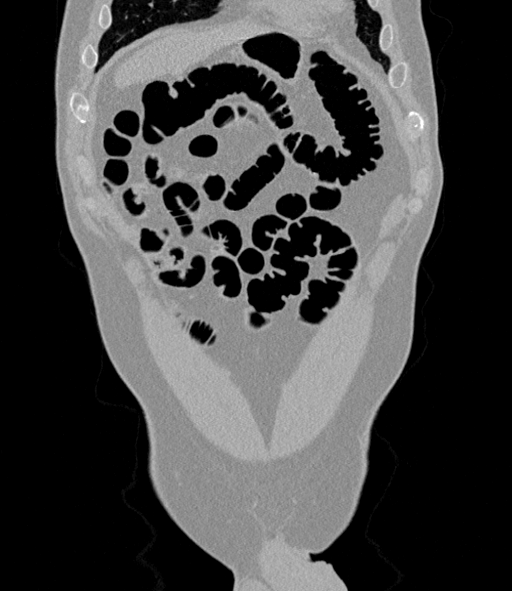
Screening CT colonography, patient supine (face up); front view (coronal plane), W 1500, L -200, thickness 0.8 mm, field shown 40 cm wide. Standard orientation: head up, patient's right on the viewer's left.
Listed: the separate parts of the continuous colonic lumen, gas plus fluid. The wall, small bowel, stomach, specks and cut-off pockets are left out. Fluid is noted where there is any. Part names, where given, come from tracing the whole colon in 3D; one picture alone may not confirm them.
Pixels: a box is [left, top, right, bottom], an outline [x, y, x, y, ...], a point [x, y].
The open lumen of the colon shows in 8 places.
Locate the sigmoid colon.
On the patient's left, outline [306, 217, 316, 217, 336, 226, 350, 243, 322, 253, 322, 235, 316, 234, 312, 242, 315, 254, 292, 258, 308, 266, 306, 276, 299, 281, 299, 292, 282, 294, 280, 299, 284, 303, 280, 308, 257, 311, 264, 321, 255, 325, 251, 322, 251, 314, 257, 310, 249, 302, 248, 285, 255, 279, 263, 282, 266, 273, 273, 279, 273, 271, 283, 277, 287, 274, 283, 268, 271, 263, 271, 257, 280, 254, 274, 246, 279, 238, 289, 242, 290, 225, 296, 223, 301, 228, 300, 220], 2.3 cm wide; on the patient's left, outline [326, 279, 340, 282, 343, 285, 341, 289, 336, 292, 338, 297, 334, 304, 330, 307, 324, 306, 321, 308, 321, 310, 325, 312, 322, 318, 317, 322, 309, 322, 304, 319, 300, 312, 302, 302, 305, 299, 308, 300, 311, 294, 309, 283, 311, 281, 320, 281, 326, 284], 1.8 cm wide; on the patient's left, outline [350, 249, 353, 249, 356, 255, 354, 265, 348, 269, 351, 271, 351, 274, 345, 279, 340, 278, 336, 275, 329, 274, 330, 271, 338, 271, 341, 269, 338, 266, 328, 266, 331, 256, 342, 254], 1.3 cm wide.
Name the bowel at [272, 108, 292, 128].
Transverse colon, 0.7 cm wide.
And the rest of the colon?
Transverse colon running into the right colic (hepatic) flexure, on the patient's right, outline [225, 64, 253, 68, 258, 78, 261, 75, 265, 78, 260, 90, 271, 81, 275, 89, 268, 98, 280, 94, 285, 100, 268, 112, 245, 91, 235, 90, 217, 97, 200, 118, 179, 126, 171, 134, 166, 135, 151, 124, 161, 137, 159, 141, 153, 143, 144, 138, 142, 99, 147, 85, 164, 82, 168, 95, 175, 99, 179, 94, 173, 86, 175, 82, 185, 80, 193, 88, 190, 73, 201, 68, 210, 71, 213, 66], 2.6 cm wide.
Cecum, on the patient's right, outline [195, 322, 198, 322, 199, 327, 203, 323, 205, 328, 208, 326, 208, 329, 211, 330, 210, 334, 203, 342, 199, 338, 192, 335, 190, 331], 1.0 cm wide.
Transverse colon, on the patient's left, [284, 132, 299, 152], 0.7 cm wide.
Transverse colon near the left colic (splenic) flexure, on the patient's left, outline [319, 51, 342, 66, 343, 75, 354, 76, 347, 89, 365, 91, 356, 102, 369, 101, 364, 110, 372, 108, 378, 121, 367, 125, 378, 128, 368, 136, 378, 136, 373, 143, 382, 153, 369, 158, 373, 169, 362, 167, 364, 173, 346, 184, 338, 176, 321, 179, 294, 158, 304, 135, 314, 140, 314, 156, 327, 146, 336, 158, 352, 153, 309, 75, 319, 65, 311, 60], 2.5 cm wide.